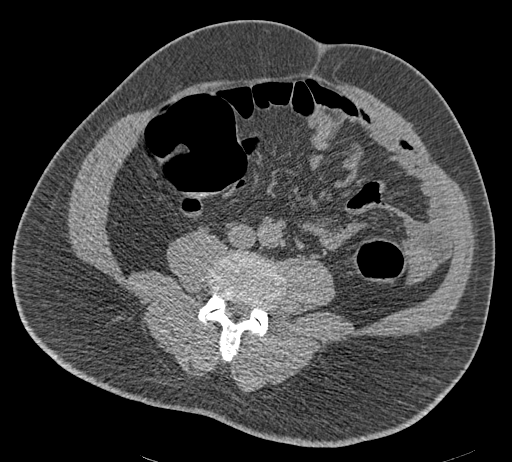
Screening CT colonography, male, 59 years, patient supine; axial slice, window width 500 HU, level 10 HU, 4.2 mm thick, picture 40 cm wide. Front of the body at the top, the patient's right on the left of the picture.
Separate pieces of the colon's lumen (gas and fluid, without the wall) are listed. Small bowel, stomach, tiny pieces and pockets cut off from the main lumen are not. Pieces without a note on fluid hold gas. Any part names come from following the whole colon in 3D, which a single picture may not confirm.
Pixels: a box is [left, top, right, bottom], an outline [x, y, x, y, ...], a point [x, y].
The slice lies about 2 cm above the iliac crests. The open lumen of the colon shows in 2 places.
1. Cecum, on the patient's right: [146, 95, 245, 190]; 4.2 cm wide.
2. Descending colon near the sigmoid colon, on the patient's left: [358, 242, 401, 276]; 2.6 cm wide.
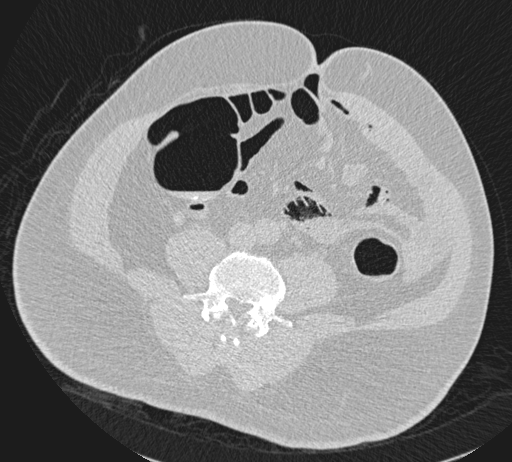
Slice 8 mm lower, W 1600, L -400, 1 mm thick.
Colon lumen: 2 pieces.
1. Cecum, on the patient's right: [148, 97, 238, 198]; 5.1 cm wide; a little fluid, about 110 HU, up to 7 mm deep, fluid at [171, 190, 205, 198].
2. Descending colon near the sigmoid colon, on the patient's left: [355, 239, 396, 274]; 2.6 cm wide.
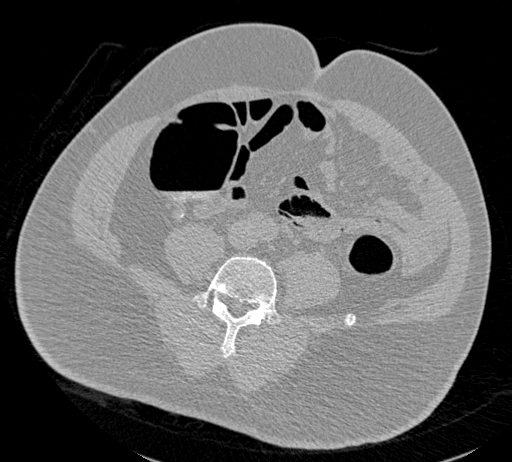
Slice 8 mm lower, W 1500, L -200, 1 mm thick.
The open lumen of the colon shows in 2 places.
1. Cecum, on the patient's right: [150, 103, 237, 201]; 5.9 cm wide; about 10% fluid, about 140 HU, up to 10 mm deep, fluid at [159, 189, 217, 201].
2. Descending colon near the sigmoid colon, on the patient's left: [349, 236, 391, 273]; 2.8 cm wide.